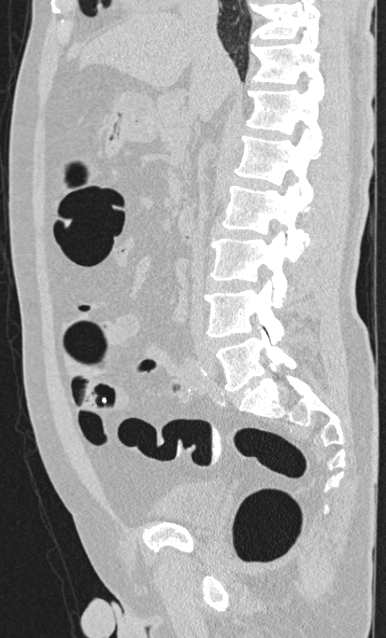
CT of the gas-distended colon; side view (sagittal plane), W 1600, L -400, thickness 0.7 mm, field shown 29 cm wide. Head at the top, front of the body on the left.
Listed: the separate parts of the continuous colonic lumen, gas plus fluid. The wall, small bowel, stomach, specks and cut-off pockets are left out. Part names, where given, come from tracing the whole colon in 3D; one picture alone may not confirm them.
Boxes give (left top right bottom), outlines (x y x y ...) and points (x y), in pixels.
The fluid lies against the posterior wall of the bowel, so the patient is supine (face up).
The plane lies 1 cm right of the midline. Colon lumen: 6 pieces.
1. Colonic loop: (54 186 124 265); 3.5 cm wide; gas-filled, no fluid.
2. Colonic loop: (64 321 105 362); 2.8 cm wide; gas only.
3. Colonic loop: (66 164 85 185); 1.4 cm wide; gas only.
4. Colonic loop: outline (130 418 142 420 155 430 157 447 165 442 162 430 169 422 179 419 205 421 217 431 219 454 215 461 210 460 207 465 200 465 192 458 196 444 184 447 182 440 178 438 173 458 148 456 136 444 127 445 119 438 120 425); 2.0 cm wide; 10% of it is fluid, contrast-tagged, about 570 HU, up to 8 mm deep, fluid at (210 429 220 461).
5. Rectum: (233 489 301 560); 4.7 cm wide; no fluid.
6. Colonic loop: outline (248 428 280 436 299 450 305 462 302 474 289 476 266 466 254 455 247 456 240 452 235 444 235 436 237 432); 2.4 cm wide; no fluid.